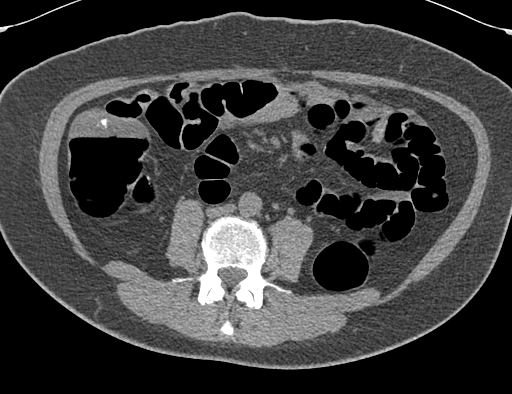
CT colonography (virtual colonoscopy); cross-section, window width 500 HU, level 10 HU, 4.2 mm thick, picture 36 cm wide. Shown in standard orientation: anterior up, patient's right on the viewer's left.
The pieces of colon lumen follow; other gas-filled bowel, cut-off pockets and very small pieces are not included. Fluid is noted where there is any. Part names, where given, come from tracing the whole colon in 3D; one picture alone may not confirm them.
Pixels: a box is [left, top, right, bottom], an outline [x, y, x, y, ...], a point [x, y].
Position: prone (lying on the front), as the fluid layers on the anterior side.
Height: about 3 cm above the top of the iliac crests. The open lumen of the colon shows in 2 places.
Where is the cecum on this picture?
On the patient's right, [69, 109, 148, 215], 4.6 cm wide, 30% of it is fluid, not tagged, about 40 HU, up to 24 mm deep, fluid at [69, 109, 148, 142].
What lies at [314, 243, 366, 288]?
Descending colon, 3.1 cm wide.